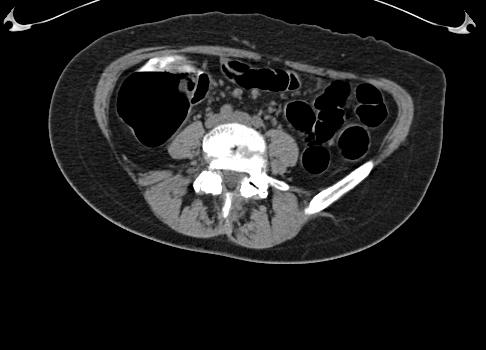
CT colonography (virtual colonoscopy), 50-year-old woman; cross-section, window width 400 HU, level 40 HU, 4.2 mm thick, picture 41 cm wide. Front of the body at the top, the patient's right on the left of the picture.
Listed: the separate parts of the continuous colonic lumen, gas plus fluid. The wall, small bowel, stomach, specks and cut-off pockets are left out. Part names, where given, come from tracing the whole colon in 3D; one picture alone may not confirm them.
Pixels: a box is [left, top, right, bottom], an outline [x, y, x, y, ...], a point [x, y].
The fluid lies against the anterior wall of the bowel, so the patient is prone (lying on the front).
Height: about 1 cm below the top of the iliac crests. 2 separate pieces of colon lumen.
| Part | Side | Place | Width | Content |
| --- | --- | --- | --- | --- |
| colonic loop | on the patient's right | outline [150, 60, 163, 73, 176, 78, 176, 96, 187, 105, 175, 129, 154, 145, 141, 141, 118, 109, 124, 83] | 4.8 cm | about 5% fluid, tagged (270 HU), up to 11 mm deep, fluid at [139, 60, 162, 72] |
| colonic loop | on the patient's left | [341, 128, 365, 156] | 1.9 cm | gas-filled, no fluid |